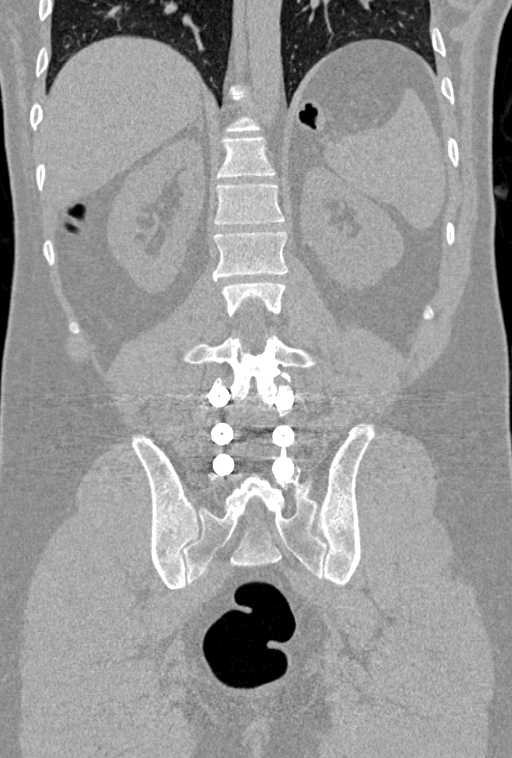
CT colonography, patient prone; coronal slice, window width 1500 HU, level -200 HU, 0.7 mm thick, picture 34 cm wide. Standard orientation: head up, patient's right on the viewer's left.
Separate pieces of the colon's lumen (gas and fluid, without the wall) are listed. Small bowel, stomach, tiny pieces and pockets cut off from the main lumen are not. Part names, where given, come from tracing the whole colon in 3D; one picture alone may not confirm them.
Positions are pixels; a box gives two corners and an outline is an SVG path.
The open lumen of the colon shows in 2 places.
| Part | Side | Place | Width | Content |
| --- | --- | --- | --- | --- |
| ascending colon near the hepatic flexure | on the patient's right | x1=70 y1=205 x2=82 y2=217 | 0.6 cm | no fluid |
| rectum | near the midline | x1=203 y1=583 x2=294 y2=687 | 4.1 cm | no fluid |